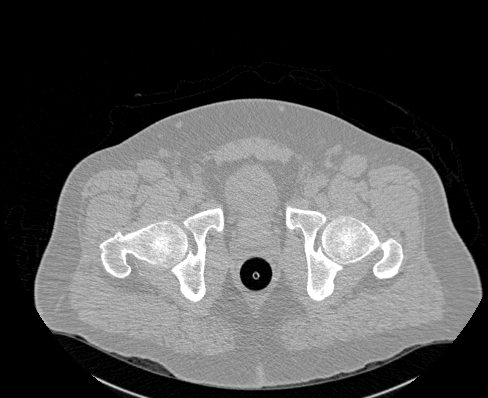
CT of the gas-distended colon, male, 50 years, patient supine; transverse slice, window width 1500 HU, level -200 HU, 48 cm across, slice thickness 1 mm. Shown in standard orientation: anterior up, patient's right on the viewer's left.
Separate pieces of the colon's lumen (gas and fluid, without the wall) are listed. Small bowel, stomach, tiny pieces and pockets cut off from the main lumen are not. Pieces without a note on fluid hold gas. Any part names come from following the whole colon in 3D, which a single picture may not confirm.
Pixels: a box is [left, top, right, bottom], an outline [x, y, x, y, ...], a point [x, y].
Level: about 17 cm below the top of the iliac crests. Colon lumen: one piece.
| Part | Side | Place | Width |
| --- | --- | --- | --- |
| rectum | near the midline | [240, 258, 271, 289] | 2.9 cm |
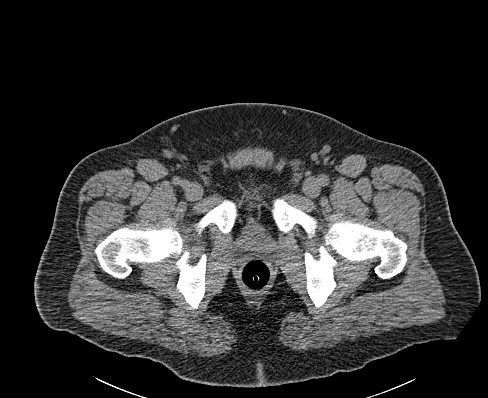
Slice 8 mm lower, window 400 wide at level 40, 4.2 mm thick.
The open lumen of the colon shows in one place.
| Part | Side | Place | Width |
| --- | --- | --- | --- |
| rectum | near the midline | [244, 263, 267, 285] | 2.0 cm |
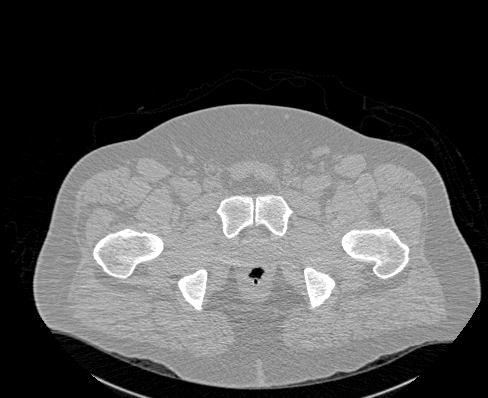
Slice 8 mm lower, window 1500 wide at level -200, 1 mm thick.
Colon lumen: one piece.
| Part | Side | Place | Width |
| --- | --- | --- | --- |
| rectum | near the midline | [249, 268, 263, 277] | 0.7 cm |